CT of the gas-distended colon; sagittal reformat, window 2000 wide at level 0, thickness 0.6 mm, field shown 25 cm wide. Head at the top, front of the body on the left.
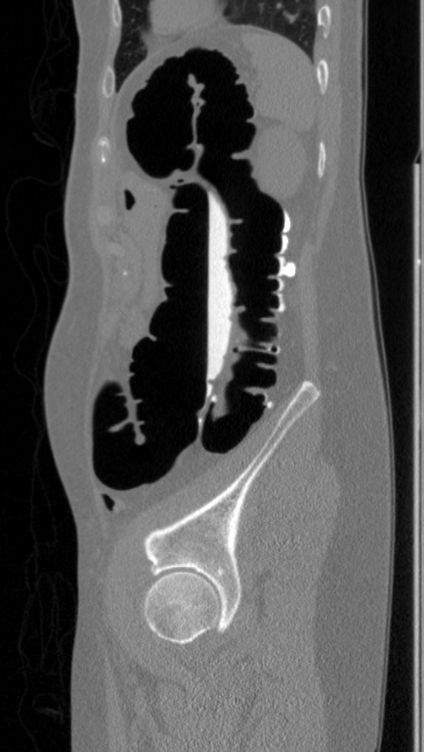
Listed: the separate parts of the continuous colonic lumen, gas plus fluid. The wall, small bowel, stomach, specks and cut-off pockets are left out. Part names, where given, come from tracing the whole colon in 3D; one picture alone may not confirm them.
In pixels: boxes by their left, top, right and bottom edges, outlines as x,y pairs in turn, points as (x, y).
Patient supine (face up): fluid settles along the posterior wall.
The plane lies 8 cm left of the midline. Colon lumen: 3 pieces.
| Part | Place | Width | Content |
| --- | --- | --- | --- |
| transverse colon | outline (191,184,211,195,226,216,224,259,233,296,227,350,210,381,210,395,195,411,196,435,166,472,134,487,110,487,94,466,96,401,106,386,116,385,126,417,106,430,116,433,129,423,134,443,145,443,140,426,145,421,137,415,143,400,132,393,130,366,143,338,157,340,150,325,169,298,166,288,174,285,162,269,167,227,171,216,190,210,176,207,174,197,179,186) | 4.5 cm | about 20% fluid, tagged bright, near 870 HU, up to 18 mm deep, fluid at (l=203, t=193, r=233, b=396) |
| stretch from the descending colon to the transverse colon | outline (195,49,220,53,234,68,233,83,244,86,252,111,244,121,254,132,247,147,229,157,246,160,256,189,289,218,280,255,295,269,279,277,280,291,270,292,281,294,284,309,277,313,268,306,271,314,258,318,279,333,264,340,253,339,241,317,246,305,235,304,239,286,229,259,239,251,231,244,231,226,244,219,231,215,219,190,198,169,205,150,197,133,205,84,191,72,186,75,192,139,185,148,193,153,187,169,152,176,128,143,137,93,167,59) | 3.5 cm | about 5% fluid, contrast-tagged, about 930 HU, fluid at (l=273, t=211, r=295, b=291) and (l=274, t=293, r=284, b=313) |
| descending colon near the sigmoid colon | outline (245,352,273,356,272,363,254,363,263,370,273,371,274,383,266,387,246,385,241,389,252,396,262,396,260,404,263,409,259,417,248,426,234,446,226,451,208,450,203,444,206,416,209,412,211,421,215,422,230,413,227,390,235,377,234,367) | 1.8 cm | gas only |